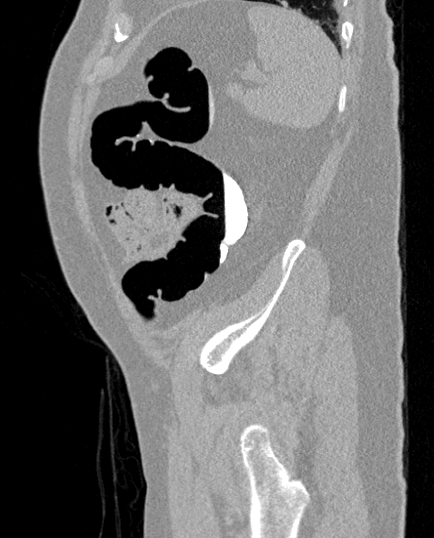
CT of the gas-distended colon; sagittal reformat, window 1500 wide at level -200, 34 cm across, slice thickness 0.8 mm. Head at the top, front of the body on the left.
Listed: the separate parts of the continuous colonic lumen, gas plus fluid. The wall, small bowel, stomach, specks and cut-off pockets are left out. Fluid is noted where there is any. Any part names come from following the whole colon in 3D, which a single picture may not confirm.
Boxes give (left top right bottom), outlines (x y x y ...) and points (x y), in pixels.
Position: supine (face up), as the fluid layers on the posterior side.
The plane lies 11 cm left of the midline. One piece of colon lumen.
| Part | Place | Width | Content |
| --- | --- | --- | --- |
| descending colon near the sigmoid colon | outline (170 47 187 55 188 72 203 75 213 102 211 126 187 142 163 137 142 120 134 135 113 143 131 141 134 152 140 140 150 146 163 141 208 161 238 185 247 221 242 235 226 246 222 262 205 271 197 287 173 300 162 298 159 287 157 296 148 294 153 302 148 318 124 291 124 276 142 261 167 260 200 216 219 217 203 205 213 193 183 192 174 182 168 187 159 182 154 190 143 183 119 186 93 162 91 137 98 116 137 102 160 101 175 113 191 110 172 106 168 91 157 97 149 90 154 76 145 68) | 3.3 cm | 10% of it is fluid, tagged (1620 HU), up to 23 mm deep, fluid at (208 96 213 127) and (218 173 247 263) |